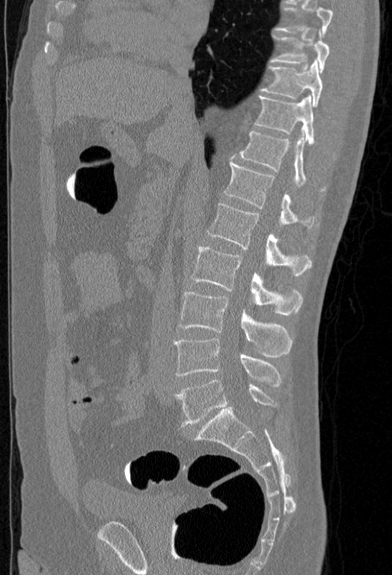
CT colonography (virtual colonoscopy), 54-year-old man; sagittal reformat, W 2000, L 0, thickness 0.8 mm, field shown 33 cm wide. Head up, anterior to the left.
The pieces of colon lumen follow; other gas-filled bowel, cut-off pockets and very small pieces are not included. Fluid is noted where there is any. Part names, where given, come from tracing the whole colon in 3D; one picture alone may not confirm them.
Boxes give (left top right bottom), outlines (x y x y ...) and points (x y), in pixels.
Patient prone (lying on the front): fluid settles along the anterior wall.
The plane lies 1 cm right of the midline. 5 separate pieces of colon lumen.
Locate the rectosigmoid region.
Sigmoid colon near the rectum, (124 451 178 489), 2.4 cm wide, about 5% fluid, contrast-tagged, about 1220 HU, up to 7 mm deep, fluid at (124 464 131 481); outline (206 455 229 458 236 463 238 467 214 480 206 487 197 485 188 479 189 468 199 457), 2.3 cm wide.
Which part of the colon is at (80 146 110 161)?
Transverse colon, 1.1 cm wide.
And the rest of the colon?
Transverse colon, (67 163 116 213), 3.1 cm wide, 10% of it is fluid, tagged bright, near 1000 HU, up to 10 mm deep, fluid at (67 169 78 199).
Rectum, (170 473 263 564), 4.6 cm wide, a little fluid, tagged (710 HU), fluid at (170 521 180 557).